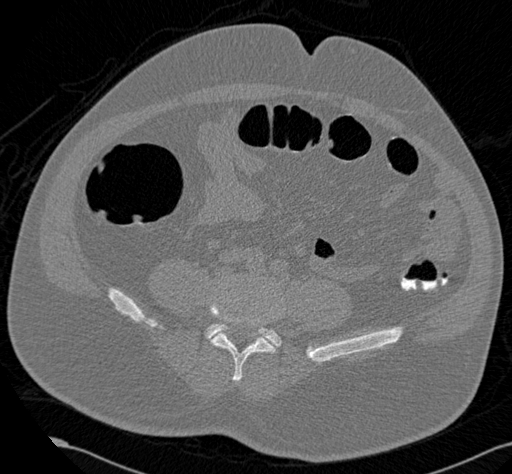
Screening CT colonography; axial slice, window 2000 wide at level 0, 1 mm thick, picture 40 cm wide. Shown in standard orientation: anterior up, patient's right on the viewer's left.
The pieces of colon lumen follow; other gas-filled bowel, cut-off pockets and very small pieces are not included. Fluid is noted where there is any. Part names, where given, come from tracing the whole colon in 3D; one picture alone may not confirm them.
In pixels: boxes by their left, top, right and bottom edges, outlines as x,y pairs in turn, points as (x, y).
Position: supine (face up), as the fluid layers on the back side.
Level: about 1 cm below the top of the iliac crests. 6 separate pieces of colon lumen.
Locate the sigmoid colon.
Near the midline, (l=239, t=105, r=269, b=146), 2.3 cm wide; on the patient's left, (l=273, t=105, r=321, b=149), 2.4 cm wide; on the patient's left, (l=329, t=116, r=370, b=159), 2.7 cm wide; on the patient's left, (l=387, t=139, r=417, b=173), 2.1 cm wide.
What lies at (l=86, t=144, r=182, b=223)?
Ascending colon, 5.5 cm wide.
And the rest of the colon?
Junction of the sigmoid and descending colon, on the patient's left, outline (425,261,430,262,435,269,435,278,443,278,445,274,447,279,446,282,444,284,439,282,434,287,429,289,424,289,420,282,416,283,415,288,403,288,402,279,406,277,410,268,413,265,421,265), 1.6 cm wide, about 50% fluid, tagged (840 HU), up to 11 mm deep, fluid at (l=402, t=276, r=447, b=289).